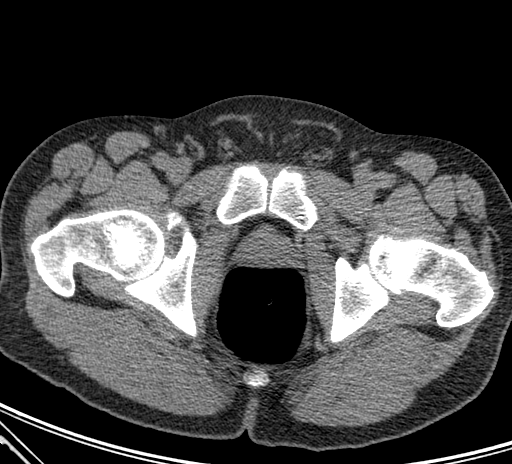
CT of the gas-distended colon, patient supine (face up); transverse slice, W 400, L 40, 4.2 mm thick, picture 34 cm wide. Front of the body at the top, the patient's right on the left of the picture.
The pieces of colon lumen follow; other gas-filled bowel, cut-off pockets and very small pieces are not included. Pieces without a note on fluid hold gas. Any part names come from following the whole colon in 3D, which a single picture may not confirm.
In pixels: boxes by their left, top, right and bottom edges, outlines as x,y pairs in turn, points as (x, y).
Level: about 17 cm below the iliac crests. The open lumen of the colon shows in one place.
Rectum, near the midline, at (l=220, t=269, r=303, b=359): 5.2 cm wide.